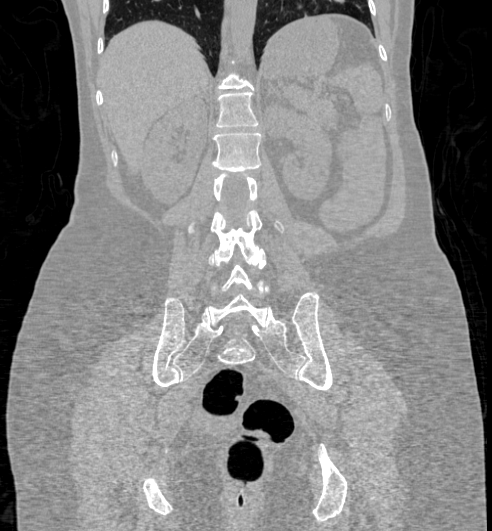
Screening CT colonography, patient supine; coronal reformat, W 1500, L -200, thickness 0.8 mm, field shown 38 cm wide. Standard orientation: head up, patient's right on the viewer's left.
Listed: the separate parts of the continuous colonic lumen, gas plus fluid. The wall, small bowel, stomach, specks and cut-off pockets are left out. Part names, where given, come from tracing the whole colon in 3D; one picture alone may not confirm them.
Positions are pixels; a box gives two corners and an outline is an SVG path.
3 separate pieces of colon lumen.
Rectosigmoid region, near the midline, at x1=203 y1=370 x2=242 y2=414: 2.4 cm wide, filled with gas. Rectum, near the midline, at x1=228 y1=442 x2=262 y2=480: 2.6 cm wide, filled with gas. Rectum at x1=243 y1=400 x2=293 y2=442: 2.4 cm wide, filled with gas.